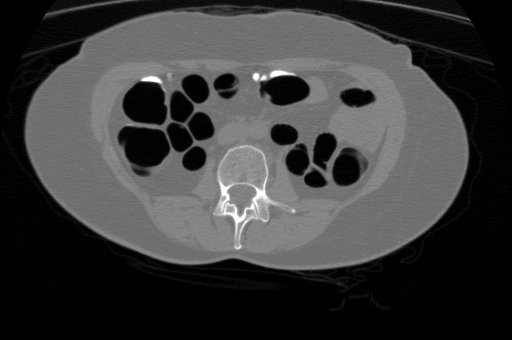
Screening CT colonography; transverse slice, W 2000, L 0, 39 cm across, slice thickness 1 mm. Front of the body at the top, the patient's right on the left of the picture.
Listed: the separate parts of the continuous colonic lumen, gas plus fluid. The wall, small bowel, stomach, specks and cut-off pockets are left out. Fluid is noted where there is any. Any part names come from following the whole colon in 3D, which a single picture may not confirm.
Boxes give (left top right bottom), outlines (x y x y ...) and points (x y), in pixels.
Position: prone (lying on the front), as the fluid layers on the anterior side.
The slice lies about 6 cm above the iliac crests. 4 separate pieces of colon lumen.
1. Ascending colon, on the patient's right: (119 127 168 166); 2.9 cm wide.
2. Transverse colon, on the patient's right: (123 76 166 124); 2.9 cm wide; about 10% fluid, tagged (1470 HU), up to 7 mm deep, fluid at (140 76 161 84).
3. Transverse colon, on the patient's left: (260 71 308 104); 2.4 cm wide; fluid fills about 15%, tagged bright, near 950 HU, fluid at (260 71 294 82).
4. Descending colon, on the patient's left: (333 149 359 184); 2.0 cm wide.